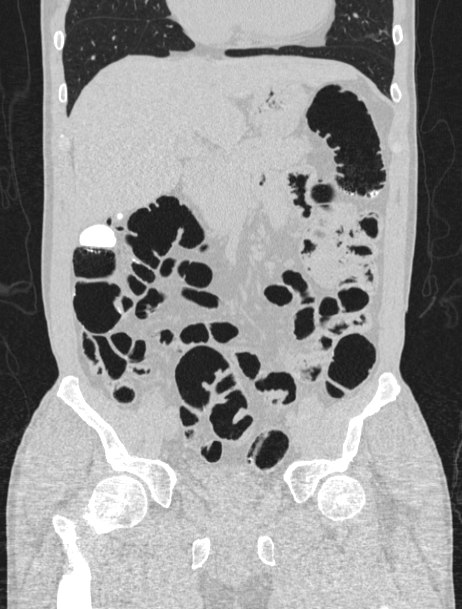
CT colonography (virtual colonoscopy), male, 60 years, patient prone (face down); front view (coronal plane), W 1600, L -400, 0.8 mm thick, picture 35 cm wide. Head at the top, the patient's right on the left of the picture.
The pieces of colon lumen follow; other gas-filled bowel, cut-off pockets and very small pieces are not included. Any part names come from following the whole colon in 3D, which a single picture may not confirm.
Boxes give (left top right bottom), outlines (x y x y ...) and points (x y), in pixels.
15 separate pieces of colon lumen.
1. Loop of colon, on the patient's right: (73 249 114 277); 1.8 cm wide; filled with gas.
2. Loop of colon, on the patient's right: (74 282 120 332); 3.0 cm wide; gas only.
3. Loop of colon, on the patient's right: (79 225 115 247); 1.8 cm wide; fluid-filled, almost no gas, contrast-tagged, about 1100 HU.
4. Loop of colon, on the patient's right: (122 297 131 310); 0.7 cm wide; no fluid.
5. Loop of colon, on the patient's right: outline (161 196 174 197 180 206 187 208 202 230 203 238 189 248 181 245 179 243 184 228 180 226 164 254 160 255 151 249 159 260 153 268 135 254 128 242 127 236 138 235 129 229 128 222 130 216 139 209 145 208 150 212 151 204 158 208 157 200); 2.9 cm wide; gas-filled, no fluid.
6. Loop of colon, on the patient's right: (128 276 145 294); 0.8 cm wide; no fluid.
7. Loop of colon, on the patient's right: (132 264 154 281); 0.8 cm wide; gas-filled, no fluid.
8. Loop of colon, on the patient's right: outline (196 347 212 349 221 355 227 363 225 369 218 368 213 372 214 378 210 383 205 380 200 382 204 391 208 392 208 399 201 406 192 405 183 398 176 380 177 365 185 354); 2.5 cm wide; gas only.
9. Loop of colon, near the midline: outline (235 391 240 392 245 400 246 406 240 406 237 409 231 419 231 423 233 425 236 424 246 416 249 416 251 421 237 438 221 437 215 432 210 416 216 404 226 403 229 399 225 397); 1.6 cm wide; filled with gas.
10. Loop of colon, near the midline: (217 376 233 392); 0.7 cm wide; gas only.
11. Loop of colon, on the patient's left: (256 432 287 467); 1.7 cm wide; no fluid.
12. Loop of colon, on the patient's left: outline (330 85 338 86 338 92 353 93 356 100 363 103 378 139 379 149 375 154 380 155 379 170 385 174 384 180 377 184 381 187 373 185 363 194 356 187 354 191 342 187 337 177 343 179 345 174 337 167 345 164 335 160 338 154 335 151 341 147 328 144 330 132 322 137 318 128 310 127 307 112 317 93); 3.2 cm wide; no fluid.
13. Loop of colon, on the patient's left: (312 185 331 202); 1.3 cm wide; gas-filled, no fluid.
14. Loop of colon, on the patient's left: (326 382 342 397); 0.7 cm wide; no fluid.
15. Loop of colon, on the patient's left: (328 334 374 387); 3.0 cm wide; gas-filled, no fluid.